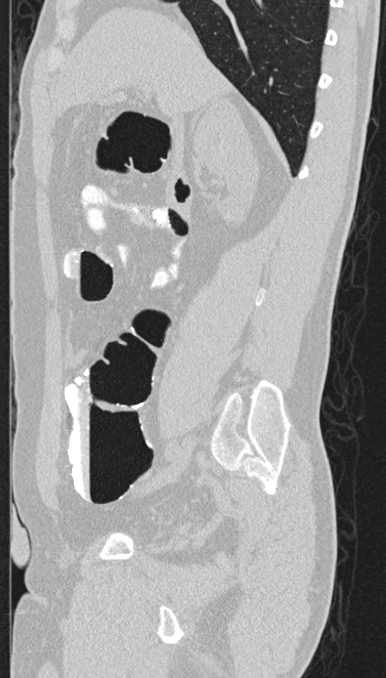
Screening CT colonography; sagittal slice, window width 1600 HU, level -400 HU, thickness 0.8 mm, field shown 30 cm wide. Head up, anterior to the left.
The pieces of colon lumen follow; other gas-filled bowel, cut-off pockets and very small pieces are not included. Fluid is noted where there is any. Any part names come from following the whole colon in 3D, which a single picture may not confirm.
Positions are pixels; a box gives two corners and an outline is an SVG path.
Patient prone (lying on the front): fluid settles along the anterior wall.
The plane lies 4 cm right of the midline. The open lumen of the colon shows in 4 places.
Transverse colon at x1=63 y1=249 x2=112 y2=300: 2.7 cm wide, about 30% fluid, tagged bright, near 210 HU, up to 16 mm deep, fluid at x1=63 y1=249 x2=82 y2=285. Stretch from the ascending colon to the cecum at x1=65 y1=333 x2=155 y2=503: 6.0 cm wide, fluid fills about 25%, tagged (630 HU), up to 20 mm deep, fluid at x1=65 y1=366 x2=90 y2=498. Transverse colon near the right colic (hepatic) flexure at x1=97 y1=112 x2=169 y2=172: 3.5 cm wide. Ascending colon at x1=133 y1=310 x2=169 y2=346: 2.3 cm wide.